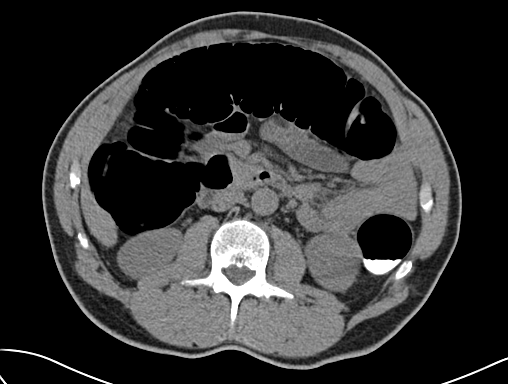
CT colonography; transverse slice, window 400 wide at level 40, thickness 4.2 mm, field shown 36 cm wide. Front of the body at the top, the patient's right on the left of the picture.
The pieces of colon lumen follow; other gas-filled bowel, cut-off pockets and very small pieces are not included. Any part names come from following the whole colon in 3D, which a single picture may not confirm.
Pixels: a box is [left, top, right, bottom], an outline [x, y, x, y, ...], a point [x, y].
Position: supine (lying on the back), as the fluid layers on the back side.
Height: about 7 cm above the top of the iliac crests. The open lumen of the colon shows in 7 places.
Ascending colon, on the patient's right, at outline [102, 147, 107, 147, 107, 150, 100, 171, 95, 180, 92, 181, 90, 175, 90, 164, 96, 152]: 0.8 cm wide, no fluid. Ascending colon near the right colic (hepatic) flexure, on the patient's right, at outline [115, 143, 125, 146, 118, 154, 132, 152, 149, 160, 160, 172, 159, 162, 170, 166, 179, 163, 198, 183, 197, 188, 188, 184, 193, 199, 186, 205, 180, 201, 178, 214, 163, 225, 151, 227, 152, 221, 143, 218, 130, 225, 133, 231, 124, 229, 96, 197, 109, 178]: 4.2 cm wide, gas-filled, no fluid. Cecum, on the patient's right, at [130, 129, 178, 155]: 1.5 cm wide, gas-filled, no fluid. Transverse colon near the right colic (hepatic) flexure, across the midline, at outline [222, 44, 279, 45, 321, 56, 343, 74, 340, 105, 350, 80, 359, 84, 363, 94, 345, 115, 338, 139, 321, 136, 311, 123, 298, 125, 297, 115, 291, 120, 282, 115, 282, 100, 277, 111, 273, 103, 261, 116, 253, 108, 244, 110, 244, 98, 236, 103, 230, 91, 230, 111, 204, 122, 191, 118, 190, 105, 183, 117, 176, 103, 173, 111, 169, 105, 147, 109, 137, 103, 141, 88, 150, 91, 143, 83, 149, 72, 162, 75, 160, 64, 175, 65, 175, 57, 180, 61, 190, 51]: 4.4 cm wide, gas-filled, no fluid. Cecum, on the patient's right, at [139, 117, 175, 129]: 0.7 cm wide, gas-filled, no fluid. Transverse colon, on the patient's left, at outline [367, 99, 377, 102, 379, 111, 391, 123, 393, 129, 390, 136, 393, 139, 393, 144, 387, 152, 380, 156, 362, 158, 350, 152, 347, 144, 355, 121, 360, 126, 369, 123, 368, 112, 363, 108]: 2.4 cm wide, gas only. Descending colon, on the patient's left, at [359, 216, 410, 273]: 3.3 cm wide, 20% of it is fluid, contrast-tagged, about 600 HU, up to 13 mm deep, fluid at [364, 256, 402, 273].